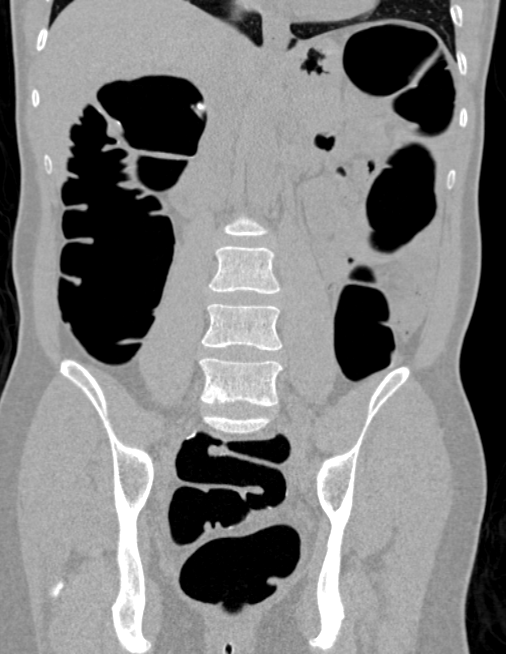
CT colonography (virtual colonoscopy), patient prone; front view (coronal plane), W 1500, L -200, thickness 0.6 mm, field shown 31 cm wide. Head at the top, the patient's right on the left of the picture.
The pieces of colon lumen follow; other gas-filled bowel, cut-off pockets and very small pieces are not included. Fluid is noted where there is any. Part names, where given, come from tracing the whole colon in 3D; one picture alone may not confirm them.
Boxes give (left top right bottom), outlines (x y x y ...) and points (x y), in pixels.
11 separate pieces of colon lumen.
| Part | Side | Place | Width |
| --- | --- | --- | --- |
| colonic loop | on the patient's right | outline (88 106 103 117 106 135 115 140 100 150 125 151 118 161 125 179 116 186 137 189 136 200 156 198 160 208 147 213 169 219 174 241 147 331 115 342 139 343 120 363 89 353 63 319 58 297 61 278 76 287 82 282 61 271 63 248 94 242 67 238 62 226 66 210 89 207 62 199 64 184 79 178 68 169 75 145 71 129 82 124) | 5.2 cm |
| colonic loop | on the patient's right | (97 76 205 154) | 4.3 cm |
| colonic loop | on the patient's right | (138 157 186 190) | 1.9 cm |
| colonic loop | on the patient's right | outline (197 433 221 441 207 446 209 457 231 457 277 470 284 479 285 490 279 503 249 507 232 524 223 526 216 520 212 526 205 520 202 532 193 541 180 543 172 536 169 521 170 504 178 488 196 488 205 493 230 490 244 501 247 493 262 495 265 491 259 485 180 478 176 466 178 453 184 441 193 439) | 2.4 cm |
| rectum | near the midline | (180 526 299 611) | 4.0 cm |
| colonic loop | near the midline | outline (279 435 284 437 289 446 288 455 284 460 279 462 268 460 267 458 251 456 248 453 234 451 233 449 230 449 227 444 235 443 236 441 238 443 241 441 242 443 244 441 267 441 272 440) | 1.4 cm |
| colonic loop | on the patient's left | (335 285 394 380) | 3.4 cm |
| colonic loop | on the patient's left | (343 25 436 94) | 4.0 cm |
| colonic loop | on the patient's left | (352 268 372 280) | 0.7 cm |
| colonic loop | on the patient's left | (367 145 435 250) | 4.0 cm |
| colonic loop | on the patient's left | outline (440 56 446 63 443 68 448 70 451 77 454 90 453 106 449 122 443 130 428 133 422 131 417 122 397 113 394 103 401 94 419 85) | 2.7 cm |